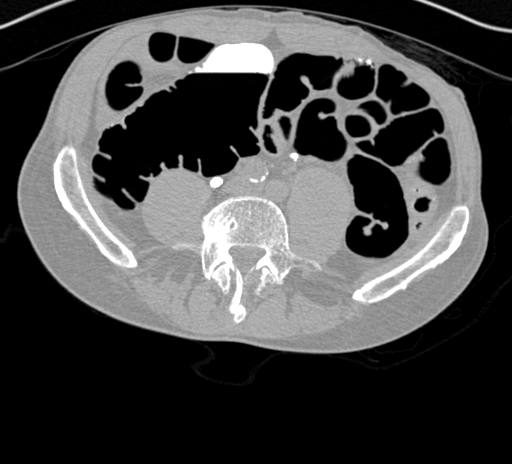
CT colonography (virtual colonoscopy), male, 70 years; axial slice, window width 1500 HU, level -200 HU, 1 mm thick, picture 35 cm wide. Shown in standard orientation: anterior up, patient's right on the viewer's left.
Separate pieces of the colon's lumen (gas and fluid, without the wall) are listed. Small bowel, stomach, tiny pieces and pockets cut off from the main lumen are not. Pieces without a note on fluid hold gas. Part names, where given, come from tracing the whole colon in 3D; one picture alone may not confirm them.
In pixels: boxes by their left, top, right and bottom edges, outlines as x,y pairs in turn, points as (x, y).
Position: prone, as the fluid layers on the front side.
The slice lies about 1 cm below the iliac crests. The open lumen of the colon shows in 2 places.
| Part | Side | Place | Width | Content |
| --- | --- | --- | --- | --- |
| cecum near the ascending colon | on the patient's right | outline (241,43,262,45,269,54,256,126,248,126,259,150,241,156,230,144,237,160,216,186,203,174,199,157,195,171,184,167,179,153,177,166,162,160,157,174,137,176,148,183,140,201,120,188,132,208,102,193,95,179,106,179,94,170,93,159,112,159,100,150,104,131,116,125,125,130,126,117,152,95,176,89,176,82,202,67,218,46) | 5.5 cm | about 15% fluid, tagged bright, near 790 HU, up to 23 mm deep, fluid at (l=194, t=43, r=269, b=76) and (l=210, t=174, r=221, b=186) |
| sigmoid-descending junction | on the patient's left | (l=415, t=198, r=428, b=210) | 0.8 cm | gas |